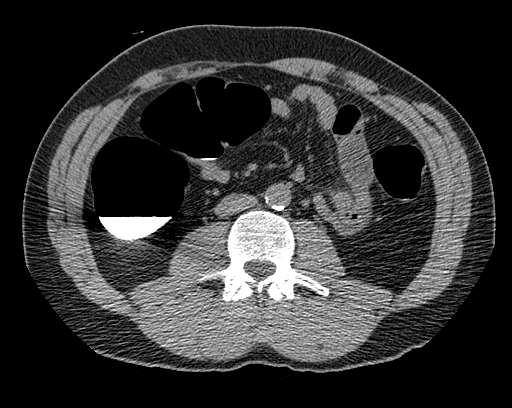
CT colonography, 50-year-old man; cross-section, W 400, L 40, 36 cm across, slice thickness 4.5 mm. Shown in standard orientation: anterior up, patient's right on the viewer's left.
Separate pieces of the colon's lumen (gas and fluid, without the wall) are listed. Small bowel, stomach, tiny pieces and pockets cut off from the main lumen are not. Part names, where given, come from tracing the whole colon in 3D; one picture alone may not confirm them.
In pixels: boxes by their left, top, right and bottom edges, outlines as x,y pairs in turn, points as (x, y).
Patient supine: fluid settles along the posterior wall.
The slice lies about 5 cm above the top of the iliac crests. 3 separate pieces of colon lumen.
Ascending colon, on the patient's right, at (l=92, t=138, r=184, b=238): 5.3 cm wide, about 20% fluid, tagged bright, near 1750 HU, up to 18 mm deep, fluid at (l=101, t=214, r=169, b=238). Transverse colon, on the patient's right, at (l=145, t=78, r=269, b=156): 3.5 cm wide, filled with gas. Descending colon, on the patient's left, at (l=374, t=146, r=422, b=196): 2.9 cm wide, gas only.